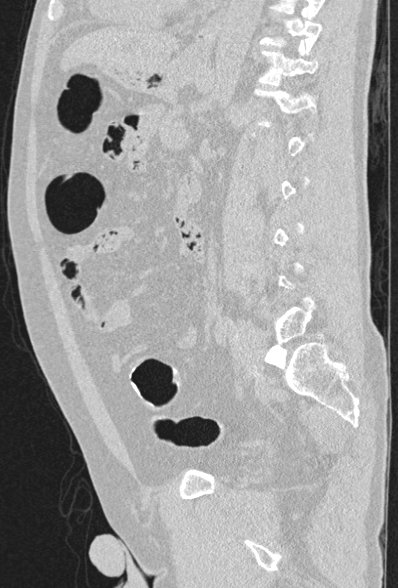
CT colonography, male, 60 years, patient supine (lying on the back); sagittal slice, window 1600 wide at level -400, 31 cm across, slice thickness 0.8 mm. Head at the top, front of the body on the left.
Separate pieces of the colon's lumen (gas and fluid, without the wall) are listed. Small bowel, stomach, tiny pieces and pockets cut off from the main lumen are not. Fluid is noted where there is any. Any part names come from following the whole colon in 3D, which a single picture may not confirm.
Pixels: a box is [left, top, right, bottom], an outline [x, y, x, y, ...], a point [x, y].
The plane lies 2 cm left of the midline. 4 separate pieces of colon lumen.
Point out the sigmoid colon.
[132, 360, 176, 405], 2.7 cm wide, gas-filled; some tagged residue lies along the wall; [156, 417, 218, 446], 2.3 cm wide.
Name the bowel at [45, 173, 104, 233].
Transverse colon, 3.8 cm wide.
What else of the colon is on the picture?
Transverse colon near the splenic flexure, [58, 75, 101, 132], 2.8 cm wide.